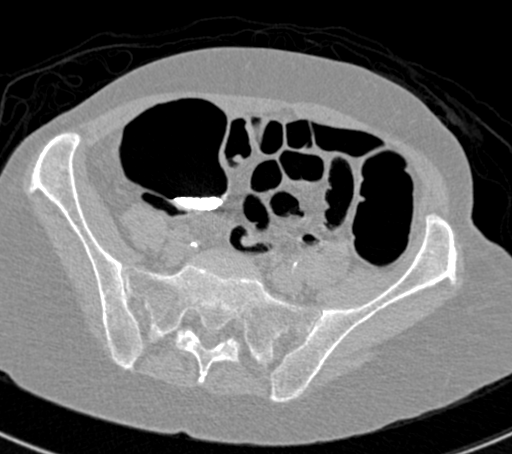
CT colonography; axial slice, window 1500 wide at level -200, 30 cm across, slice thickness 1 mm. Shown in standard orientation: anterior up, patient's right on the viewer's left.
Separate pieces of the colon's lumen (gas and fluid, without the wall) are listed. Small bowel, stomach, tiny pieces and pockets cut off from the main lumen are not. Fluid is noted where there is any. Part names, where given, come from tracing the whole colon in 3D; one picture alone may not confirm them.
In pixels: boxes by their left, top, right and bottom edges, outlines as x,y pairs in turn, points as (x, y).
Patient supine (lying on the back): fluid settles along the posterior wall.
Height: about 4 cm below the iliac crests. 2 separate pieces of colon lumen.
Cecum, on the patient's right, at (l=120, t=99, r=226, b=210): 5.3 cm wide, about 5% fluid, contrast-tagged, about 2440 HU, up to 9 mm deep, fluid at (l=175, t=195, r=220, b=210). Junction of the sigmoid and descending colon, on the patient's left, at (l=353, t=151, r=412, b=264): 3.2 cm wide.